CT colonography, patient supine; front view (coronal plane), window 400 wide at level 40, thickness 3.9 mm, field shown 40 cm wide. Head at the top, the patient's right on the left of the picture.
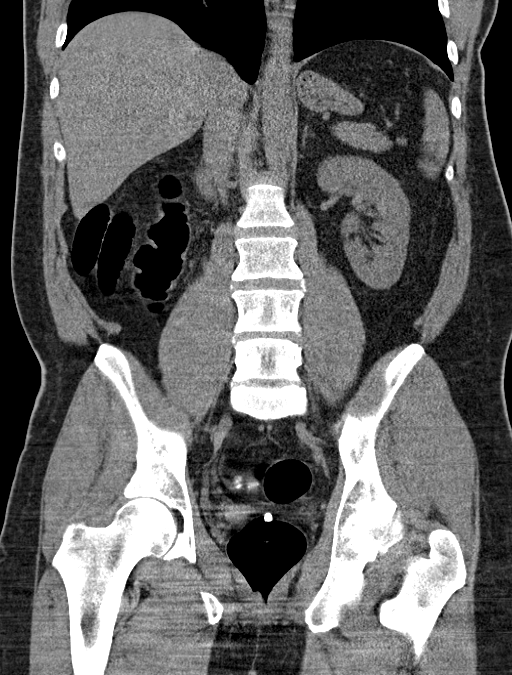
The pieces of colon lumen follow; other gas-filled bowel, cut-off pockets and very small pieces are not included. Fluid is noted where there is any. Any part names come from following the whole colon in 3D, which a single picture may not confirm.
Pixels: a box is [left, top, right, bottom], an outline [x, y, x, y, ...], a point [x, y].
The open lumen of the colon shows in 4 places.
1. Colonic loop, on the patient's right: outline [171, 205, 180, 208, 170, 212, 184, 217, 177, 220, 185, 225, 186, 239, 182, 241, 184, 247, 178, 254, 175, 276, 167, 281, 167, 287, 158, 290, 164, 296, 154, 298, 145, 295, 143, 287, 138, 284, 144, 270, 137, 265, 136, 258, 142, 248, 160, 248, 151, 234, 156, 225, 168, 219, 169, 212, 166, 207]; 2.5 cm wide.
2. Colonic loop, on the patient's right: [164, 183, 174, 193]; 0.5 cm wide.
3. Colonic loop, near the midline: outline [273, 521, 287, 524, 298, 532, 303, 538, 304, 548, 298, 559, 272, 582, 265, 596, 258, 587, 253, 589, 230, 557, 228, 546, 250, 525, 263, 522, 263, 535, 259, 540, 262, 553, 266, 555, 273, 541, 270, 540, 270, 524]; 2.6 cm wide; gas-filled; some tagged residue lies along the wall.
4. Colonic loop, on the patient's left: [266, 461, 310, 501]; 2.9 cm wide.